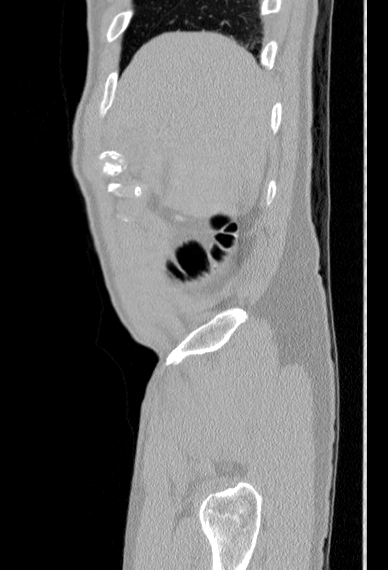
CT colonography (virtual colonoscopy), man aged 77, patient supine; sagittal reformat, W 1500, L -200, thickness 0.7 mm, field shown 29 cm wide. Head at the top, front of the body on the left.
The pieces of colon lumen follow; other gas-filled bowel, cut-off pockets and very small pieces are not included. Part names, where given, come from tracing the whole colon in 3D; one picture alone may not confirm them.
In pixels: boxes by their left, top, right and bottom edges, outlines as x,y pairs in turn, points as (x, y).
The plane lies 12 cm right of the midline. 4 separate pieces of colon lumen.
1. Ascending colon: (l=168, t=264, r=183, b=279); 0.5 cm wide; no fluid.
2. Ascending colon: (l=177, t=242, r=206, b=276); 2.0 cm wide; gas only.
3. Ascending colon: (l=212, t=217, r=228, b=227); 0.8 cm wide; no fluid.
4. Ascending colon: (l=216, t=234, r=233, b=247); 0.8 cm wide; filled with gas.